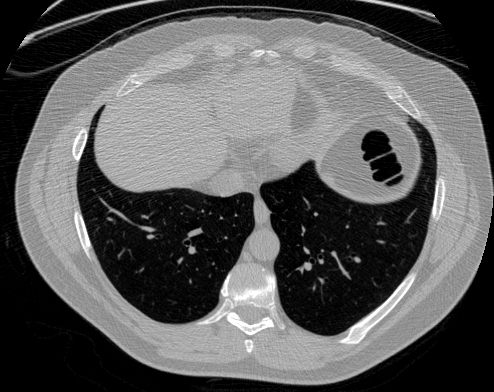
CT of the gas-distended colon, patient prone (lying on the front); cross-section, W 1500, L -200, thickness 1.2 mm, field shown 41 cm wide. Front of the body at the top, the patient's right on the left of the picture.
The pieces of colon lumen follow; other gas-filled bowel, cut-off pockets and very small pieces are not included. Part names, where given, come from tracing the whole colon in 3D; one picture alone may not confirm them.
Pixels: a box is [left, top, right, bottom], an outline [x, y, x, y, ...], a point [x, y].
Level: about 24 cm above the iliac crests. The open lumen of the colon shows in 2 places.
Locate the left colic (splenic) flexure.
On the patient's left, [362, 131, 390, 160], 2.0 cm wide, no fluid; on the patient's left, [371, 154, 400, 180], 1.5 cm wide, no fluid.